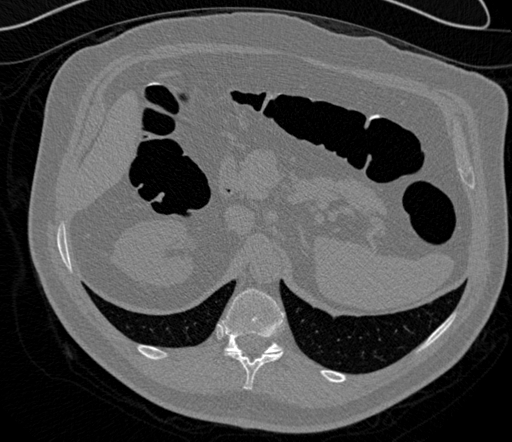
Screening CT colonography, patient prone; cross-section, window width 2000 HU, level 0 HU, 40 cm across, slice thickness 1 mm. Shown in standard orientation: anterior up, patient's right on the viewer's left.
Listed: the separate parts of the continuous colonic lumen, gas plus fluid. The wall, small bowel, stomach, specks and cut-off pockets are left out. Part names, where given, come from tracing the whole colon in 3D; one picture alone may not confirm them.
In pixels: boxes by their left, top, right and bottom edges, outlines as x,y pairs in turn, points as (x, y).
Level: about 16 cm above the iliac crests. Colon lumen: 6 pieces.
1. Hepatic flexure, on the patient's right: (l=129, t=139, r=209, b=215); 3.8 cm wide; gas only.
2. Transverse colon running into the hepatic flexure, on the patient's right: (l=143, t=109, r=174, b=134); 1.6 cm wide; filled with gas.
3. Transverse colon near the hepatic flexure, on the patient's right: outline (153,81,161,83,162,86,166,88,172,95,177,103,177,111,175,113,167,110,157,103,152,102,146,97,146,88,148,86,148,83); 1.5 cm wide; about 10% fluid, tagged bright, near 420 HU, up to 4 mm deep, fluid at (l=148, t=81, r=161, b=85).
4. Transverse colon, near the midline: outline (234,91,242,94,253,95,265,93,265,95,262,100,260,108,256,110,249,103,240,103,233,99,231,92); 0.9 cm wide; filled with gas.
5. Transverse colon, on the patient's left: outline (280,95,356,111,365,117,365,130,374,119,395,123,418,140,423,155,421,166,388,181,370,178,366,172,372,160,370,153,358,168,346,156,323,143,298,138,267,116,263,112,268,103); 3.7 cm wide; gas, with bright residue at its wall.
6. Descending colon, on the patient's left: (l=403, t=181, r=455, b=243); 3.4 cm wide; gas only.